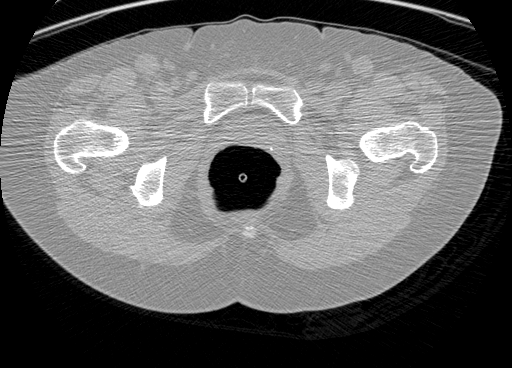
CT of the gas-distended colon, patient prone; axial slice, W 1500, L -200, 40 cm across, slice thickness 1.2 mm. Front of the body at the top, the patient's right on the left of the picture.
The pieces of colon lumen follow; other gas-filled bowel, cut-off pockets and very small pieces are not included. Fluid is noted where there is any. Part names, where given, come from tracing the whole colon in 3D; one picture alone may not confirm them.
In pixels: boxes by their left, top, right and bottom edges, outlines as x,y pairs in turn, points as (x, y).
Level: about 16 cm below the top of the iliac crests. One piece of colon lumen.
1. Rectum, near the midline: (l=209, t=146, r=280, b=210); 4.8 cm wide.
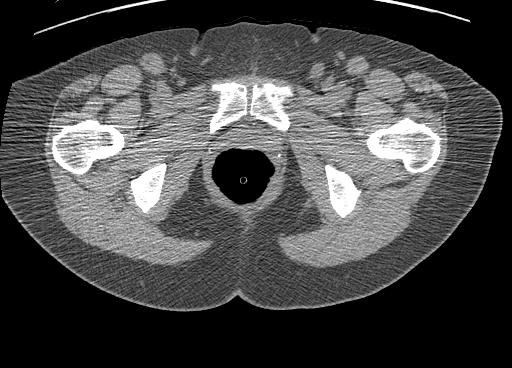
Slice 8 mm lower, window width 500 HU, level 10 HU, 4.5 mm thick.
Colon lumen: one piece.
1. Rectum, near the midline: (l=213, t=149, r=272, b=202); 3.7 cm wide.
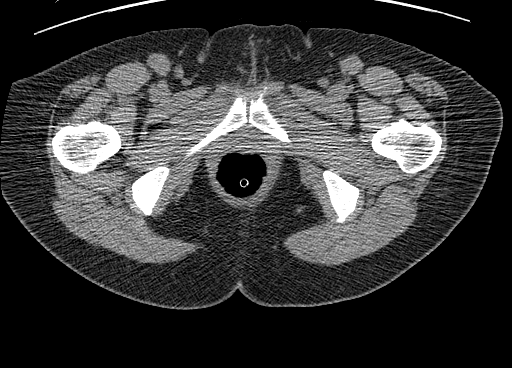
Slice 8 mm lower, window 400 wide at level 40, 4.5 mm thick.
The open lumen of the colon shows in one place.
1. Rectum: (l=219, t=154, r=263, b=194); 2.8 cm wide.